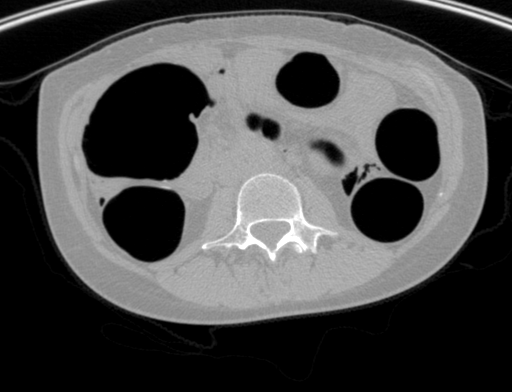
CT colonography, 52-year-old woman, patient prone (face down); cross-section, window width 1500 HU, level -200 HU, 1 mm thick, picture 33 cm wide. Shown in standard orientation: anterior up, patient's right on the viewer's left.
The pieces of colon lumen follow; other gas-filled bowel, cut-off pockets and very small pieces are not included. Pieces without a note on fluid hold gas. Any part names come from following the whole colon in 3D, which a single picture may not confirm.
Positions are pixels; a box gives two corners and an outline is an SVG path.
Height: about 7 cm above the iliac crests. The open lumen of the colon shows in 7 places.
Cecum, on the patient's right, at x1=83 y1=64 x2=211 y2=179: 6.3 cm wide. Ascending colon, on the patient's right, at x1=103 y1=187 x2=183 y2=260: 4.5 cm wide. Sigmoid colon, near the midline, at x1=262 y1=120 x2=277 y2=137: 0.9 cm wide. Transverse colon, near the midline, at x1=276 y1=53 x2=338 y2=106: 3.3 cm wide. Sigmoid colon, on the patient's left, at x1=325 y1=144 x2=339 y2=160: 0.6 cm wide. Descending colon, on the patient's left, at x1=352 y1=179 x2=422 y2=241: 4.0 cm wide. Transverse colon, on the patient's left, at x1=376 y1=109 x2=438 y2=180: 3.9 cm wide.
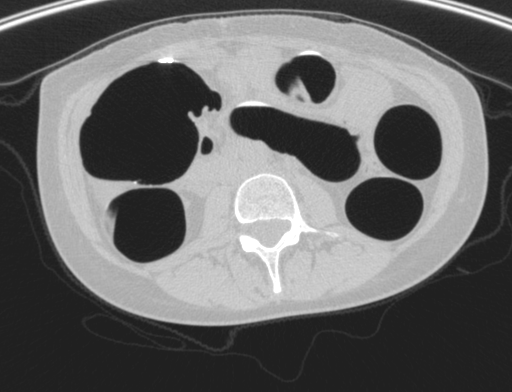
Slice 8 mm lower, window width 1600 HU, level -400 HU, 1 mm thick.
6 separate pieces of colon lumen.
Cecum, on the patient's right, at x1=80 y1=63 x2=220 y2=183: 6.4 cm wide, gas-filled; some tagged residue lies along the wall. Ascending colon, on the patient's right, at x1=111 y1=189 x2=184 y2=261: 4.4 cm wide. Sigmoid colon, near the midline, at outline M247 101L264 102L296 118L344 129L355 138L359 158L356 169L341 180L325 179L294 154L274 149L260 138L238 133L231 116L236 105Z: 3.3 cm wide, 5% of it is fluid, tagged bright, near 350 HU, up to 5 mm deep, fluid at x1=236 y1=101 x2=270 y2=108. Transverse colon, on the patient's left, at outline M301 51L319 53L320 58L326 61L333 70V85L328 94L320 101L316 102L312 99L298 75L289 83L286 91H283L277 84L276 77L280 69L297 58Z: 2.0 cm wide, fluid fills about 5%, tagged bright, near 420 HU, up to 4 mm deep, fluid at x1=298 y1=51 x2=320 y2=57. Descending colon, on the patient's left, at x1=346 y1=178 x2=422 y2=239: 3.9 cm wide. Transverse colon, on the patient's left, at x1=375 y1=106 x2=440 y2=178: 4.2 cm wide.
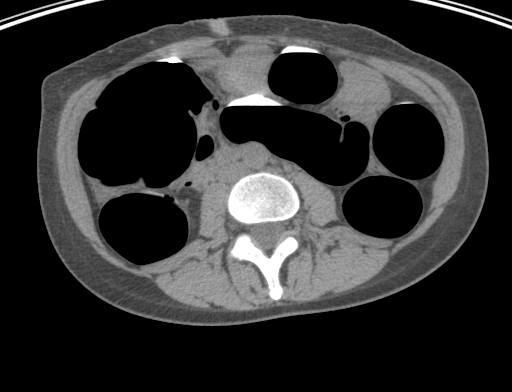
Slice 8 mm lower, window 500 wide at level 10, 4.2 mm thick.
6 separate pieces of colon lumen.
Cecum, on the patient's right, at x1=80 y1=63 x2=207 y2=185: 5.7 cm wide, gas-filled; some tagged residue lies along the wall. Ascending colon, on the patient's right, at x1=100 y1=196 x2=186 y2=262: 4.0 cm wide. Sigmoid colon, near the midline, at outline M253 95L336 124L337 147L345 142L350 124L360 125L367 136L363 168L346 182L332 183L276 153L263 141L231 139L221 122L226 105Z: 3.3 cm wide, fluid fills about 5%, contrast-tagged, about 560 HU, up to 9 mm deep, fluid at x1=226 y1=95 x2=281 y2=108. Transverse colon, near the midline, at x1=270 y1=47 x2=335 y2=101: 3.5 cm wide, 10% of it is fluid, contrast-tagged, about 530 HU, up to 6 mm deep, fluid at x1=280 y1=47 x2=320 y2=55. Descending colon, on the patient's left, at x1=344 y1=177 x2=420 y2=236: 3.7 cm wide. Transverse colon, on the patient's left, at x1=374 y1=105 x2=442 y2=177: 4.2 cm wide.